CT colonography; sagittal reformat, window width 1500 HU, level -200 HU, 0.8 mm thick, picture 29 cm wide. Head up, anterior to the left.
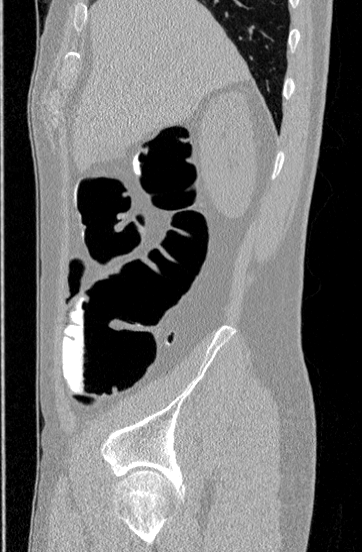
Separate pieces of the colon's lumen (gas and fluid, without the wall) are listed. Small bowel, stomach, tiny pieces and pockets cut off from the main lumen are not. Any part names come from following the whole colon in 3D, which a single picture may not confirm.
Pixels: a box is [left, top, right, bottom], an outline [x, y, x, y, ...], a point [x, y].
The fluid lies against the front wall of the bowel, so the patient is prone (lying on the front).
The plane lies 9 cm right of the midline. Colon lumen: 3 pieces.
1. Stretch from the ascending colon to the cecum: outline [182, 211, 201, 214, 207, 228, 205, 256, 187, 290, 155, 324, 131, 323, 118, 317, 107, 323, 115, 331, 150, 333, 155, 343, 153, 361, 139, 379, 122, 389, 112, 385, 109, 393, 73, 391, 63, 376, 61, 361, 64, 331, 73, 323, 70, 313, 76, 309, 77, 301, 84, 297, 81, 301, 88, 303, 90, 296, 86, 291, 97, 281, 119, 274, 126, 264, 136, 260, 160, 275, 158, 266, 148, 256, 154, 249, 177, 264, 161, 244, 170, 230, 191, 236, 171, 224, 173, 216]; 5.3 cm wide; about 15% fluid, tagged bright, near 780 HU, up to 20 mm deep, fluid at [61, 297, 85, 392].
2. Transverse colon: outline [99, 177, 118, 180, 125, 189, 121, 196, 130, 198, 128, 209, 115, 215, 118, 221, 113, 225, 113, 231, 119, 233, 132, 222, 140, 239, 130, 251, 116, 255, 105, 263, 90, 255, 85, 241, 87, 226, 82, 222, 82, 215, 74, 201, 76, 185, 82, 180]; 3.6 cm wide; a little fluid, contrast-tagged, about 370 HU, up to 4 mm deep, fluid at [74, 187, 78, 199].
3. Hepatic flexure running into the ascending colon: [133, 127, 195, 209]; 3.9 cm wide; about 5% fluid, contrast-tagged, about 840 HU, up to 7 mm deep, fluid at [133, 154, 141, 175].